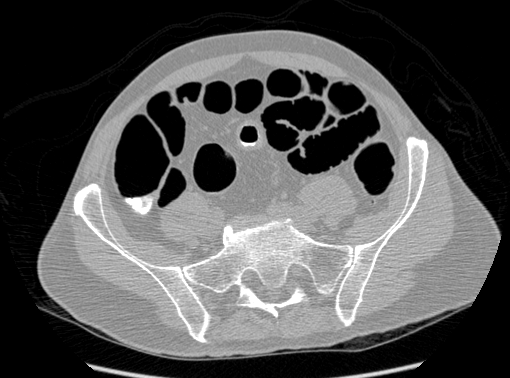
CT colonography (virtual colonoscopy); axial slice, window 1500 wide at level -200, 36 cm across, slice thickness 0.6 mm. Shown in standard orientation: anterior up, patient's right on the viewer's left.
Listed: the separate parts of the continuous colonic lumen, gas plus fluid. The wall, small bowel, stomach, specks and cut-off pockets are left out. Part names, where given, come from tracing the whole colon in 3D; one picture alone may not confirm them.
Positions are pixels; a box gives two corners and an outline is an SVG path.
Patient supine (lying on the back): fluid settles along the posterior wall.
The slice lies about 4 cm below the top of the iliac crests. 4 separate pieces of colon lumen.
1. Cecum, on the patient's right: x1=115 y1=115 x2=168 y2=213; 3.5 cm wide; 10% of it is fluid, tagged bright, near 850 HU, up to 15 mm deep, fluid at x1=124 y1=193 x2=149 y2=213.
2. Sigmoid colon, on the patient's right: x1=194 y1=144 x2=235 y2=191; 2.6 cm wide; gas-filled, no fluid.
3. Sigmoid colon, near the midline: x1=241 y1=126 x2=256 y2=141; 1.0 cm wide; gas-filled; some tagged residue lies along the wall.
4. Junction of the sigmoid and descending colon, on the patient's left: x1=354 y1=143 x2=393 y2=194; 2.5 cm wide; gas only.
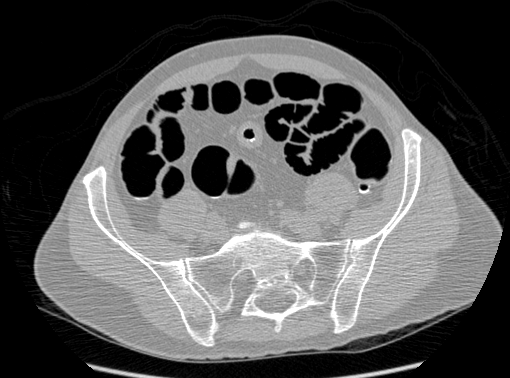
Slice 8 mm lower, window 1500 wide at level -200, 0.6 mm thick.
The open lumen of the colon shows in 4 places.
1. Cecum, on the patient's right: outline M142 126L147 127L154 135V147L146 153L151 156L158 155L164 163L155 175L154 188L149 194L140 196L132 194L127 187L122 171L125 156L121 154L132 133Z; 2.4 cm wide; gas only.
2. Sigmoid colon, on the patient's right: x1=192 y1=146 x2=228 y2=195; 2.4 cm wide; gas only.
3. Sigmoid colon, near the midline: outline M240 160L251 170L253 175L252 181L245 190L241 192L230 193L228 191V187L235 172L237 162Z; 1.4 cm wide; gas-filled, no fluid.
4. Junction of the sigmoid and descending colon, on the patient's left: x1=351 y1=129 x2=390 y2=178; 2.5 cm wide; filled with gas.
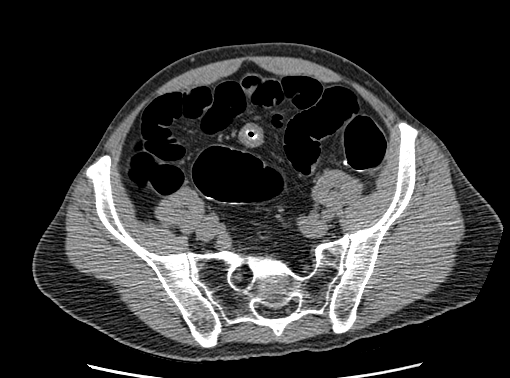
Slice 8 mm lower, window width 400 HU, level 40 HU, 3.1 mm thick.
2 separate pieces of colon lumen.
1. Sigmoid colon, near the midline: x1=194 y1=147 x2=279 y2=201; 3.5 cm wide; gas-filled, no fluid.
2. Junction of the sigmoid and descending colon, on the patient's left: x1=346 y1=117 x2=385 y2=168; 2.7 cm wide; gas only.